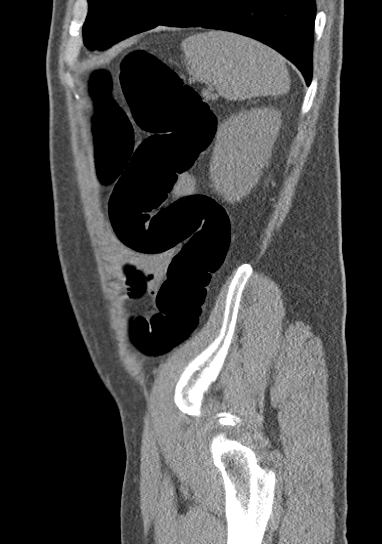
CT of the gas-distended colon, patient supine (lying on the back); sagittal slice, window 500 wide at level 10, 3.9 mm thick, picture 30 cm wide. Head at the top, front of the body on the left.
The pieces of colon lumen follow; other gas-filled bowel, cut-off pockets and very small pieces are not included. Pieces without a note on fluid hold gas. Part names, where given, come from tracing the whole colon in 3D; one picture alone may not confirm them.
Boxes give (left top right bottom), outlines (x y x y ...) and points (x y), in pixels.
The plane lies 9 cm left of the midline. The open lumen of the colon shows in 3 places.
Loop of colon at outline (98 74 107 76 109 84 105 95 125 116 132 134 129 156 119 172 109 180 104 180 99 175 97 167 94 128 101 113 92 83): 2.8 cm wide. Loop of colon at outline (147 54 197 94 215 125 191 164 173 172 165 198 140 211 148 215 143 230 161 211 192 196 213 201 229 226 222 261 205 270 209 279 195 326 155 352 136 342 133 323 143 320 151 334 153 318 167 317 157 297 169 266 206 218 155 252 133 248 114 230 110 199 133 156 148 138 174 132 141 127 124 93 121 73): 4.4 cm wide. Loop of colon at (123 52 141 65): 0.4 cm wide.